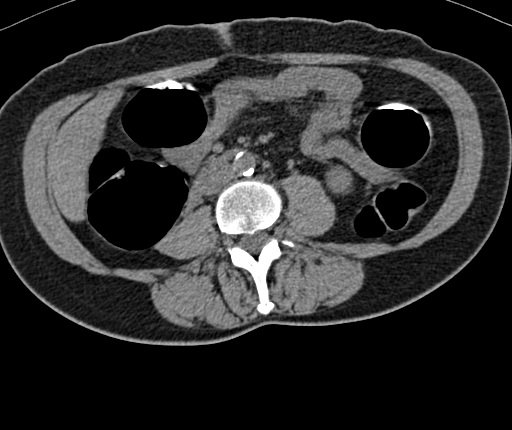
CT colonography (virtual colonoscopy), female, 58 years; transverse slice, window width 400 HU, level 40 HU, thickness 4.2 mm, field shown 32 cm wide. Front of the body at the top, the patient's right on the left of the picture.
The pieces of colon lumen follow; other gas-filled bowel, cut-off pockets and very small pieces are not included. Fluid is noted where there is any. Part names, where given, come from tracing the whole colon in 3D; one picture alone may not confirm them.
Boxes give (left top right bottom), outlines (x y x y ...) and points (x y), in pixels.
Position: prone, as the fluid layers on the front side.
The slice lies about 3 cm above the iliac crests. 6 separate pieces of colon lumen.
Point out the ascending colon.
On the patient's right, (89 162 186 247), 3.6 cm wide; on the patient's right, outline (108 151 118 151 122 153 125 160 117 169 104 179 102 179 92 188 92 171 94 168 94 164 101 154), 1.4 cm wide.
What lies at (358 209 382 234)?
Descending colon, 1.3 cm wide.
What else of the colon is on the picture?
Transverse colon near the right colic (hepatic) flexure, on the patient's right, (124 81 205 145), 4.0 cm wide, 10% of it is fluid, tagged bright, near 470 HU, up to 8 mm deep, fluid at (148 81 193 92).
Transverse colon, on the patient's left, (363 104 427 165), 3.8 cm wide, about 5% fluid, contrast-tagged, about 630 HU, up to 4 mm deep, fluid at (378 104 412 110).
Descending colon, on the patient's left, outline (404 186 409 186 420 191 423 198 420 202 409 206 397 200 395 202 405 214 405 220 398 227 393 227 380 208 377 199 381 194 393 194), 1.2 cm wide.